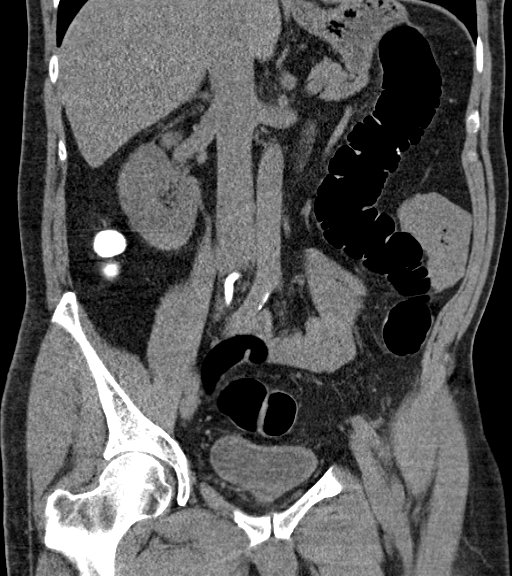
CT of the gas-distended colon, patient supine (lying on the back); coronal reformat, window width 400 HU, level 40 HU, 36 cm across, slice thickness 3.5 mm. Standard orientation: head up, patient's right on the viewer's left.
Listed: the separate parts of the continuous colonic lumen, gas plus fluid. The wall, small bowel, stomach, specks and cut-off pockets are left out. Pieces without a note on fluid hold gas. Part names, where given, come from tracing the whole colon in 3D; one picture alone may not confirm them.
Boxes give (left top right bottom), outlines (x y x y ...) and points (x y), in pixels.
7 separate pieces of colon lumen.
1. Ascending colon, on the patient's right: (95 230 123 255); 1.7 cm wide; filled with fluid, tagged (1060 HU).
2. Ascending colon, on the patient's right: (106 266 114 278); 0.7 cm wide; filled with fluid, contrast-tagged, about 340 HU.
3. Sigmoid colon, near the midline: (223 379 263 427); 2.4 cm wide.
4. Sigmoid colon, on the patient's left: (266 393 294 434); 1.7 cm wide.
5. Descending colon running into the left colic (splenic) flexure, on the patient's left: outline (401 28 425 41 439 93 433 95 438 102 429 121 416 126 422 131 416 142 407 137 404 150 395 146 395 168 380 169 386 175 378 194 359 209 375 210 372 223 383 214 390 218 393 229 382 247 396 233 406 233 419 246 419 259 400 269 414 267 393 278 368 265 365 252 355 257 345 243 330 242 325 231 331 228 323 227 315 205 317 198 326 198 318 193 326 177 346 177 330 171 339 149 347 147 357 158 364 153 348 138 355 126 365 125 369 116 385 127 374 114 387 90 381 44 387 33); 3.7 cm wide.
6. Junction of the sigmoid and descending colon, on the patient's left: (384 304 429 353); 2.5 cm wide.
7. Junction of the sigmoid and descending colon, on the patient's left: outline (418 269 422 269 425 272 425 274 423 276 418 277 413 283 416 284 426 279 427 283 424 290 419 292 408 292 404 290 401 286 399 286 397 283 399 278 407 276); 0.9 cm wide.